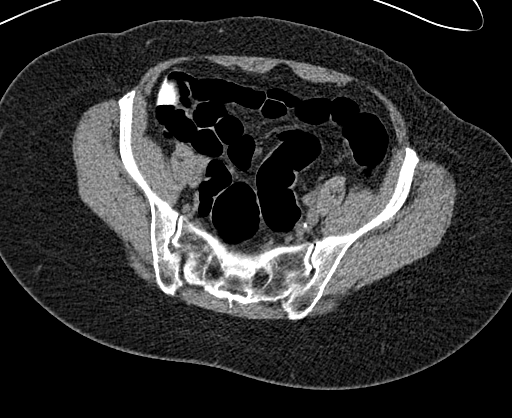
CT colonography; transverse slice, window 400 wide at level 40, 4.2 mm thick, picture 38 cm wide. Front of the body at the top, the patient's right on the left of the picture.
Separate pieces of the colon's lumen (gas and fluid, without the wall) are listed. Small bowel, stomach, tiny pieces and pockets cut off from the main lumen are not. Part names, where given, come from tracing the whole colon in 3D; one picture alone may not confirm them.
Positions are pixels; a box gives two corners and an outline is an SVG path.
Position: prone (lying on the front), as the fluid layers on the anterior side.
Level: about 6 cm below the iliac crests. Colon lumen: 4 pieces.
1. Cecum, on the patient's right: outline M165 84H168L170 86L173 95V104L170 105V109L166 113L162 122L158 112L159 105L157 104V102L160 92Z; 1.1 cm wide; about 70% fluid, contrast-tagged, about 720 HU, up to 17 mm deep, fluid at x1=157 y1=84 x2=173 y2=106.
2. Sigmoid colon, near the midline: x1=213 y1=184 x2=258 y2=234; 2.8 cm wide; filled with gas.
3. Sigmoid colon, near the midline: outline M301 135L313 137L318 144V151L298 169L288 163L293 178L281 188L291 192L299 215L288 228L273 226L266 220L262 210L258 173L267 160L278 156L276 151L284 143Z; 2.5 cm wide; gas-filled, no fluid.
4. Sigmoid colon near the descending colon, on the patient's left: x1=345 y1=115 x2=386 y2=164; 2.7 cm wide; no fluid.